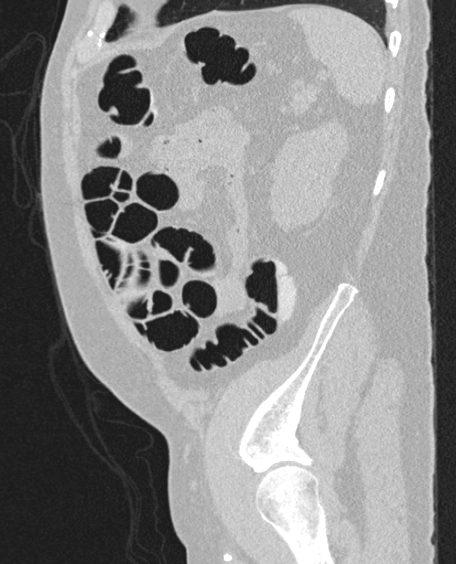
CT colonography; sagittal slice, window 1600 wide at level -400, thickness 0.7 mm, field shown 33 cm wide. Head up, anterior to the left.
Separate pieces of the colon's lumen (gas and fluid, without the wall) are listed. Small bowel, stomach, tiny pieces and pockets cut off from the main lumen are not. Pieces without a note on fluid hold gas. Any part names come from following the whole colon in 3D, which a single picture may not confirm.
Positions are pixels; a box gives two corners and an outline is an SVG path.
Patient supine: fluid settles along the posterior wall.
The plane lies 10 cm left of the midline. Colon lumen: 5 pieces.
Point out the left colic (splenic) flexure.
x1=185 y1=28 x2=254 y2=83, 2.4 cm wide.
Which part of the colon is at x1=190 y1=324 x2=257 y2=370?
Junction of the sigmoid and descending colon, 1.7 cm wide.
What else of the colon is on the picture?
Transverse colon, outline M121 55L131 57L134 65L117 73L128 74L137 71L141 76L140 82L133 86L148 91V107L133 124L116 122L111 116L118 117L119 110L114 105H110L105 110L99 104V94L105 85L104 77L110 64Z, 2.3 cm wide.
Descending colon near the sigmoid colon, x1=246 y1=262 x2=295 y2=314, 2.7 cm wide, 45% of it is fluid, near 200 HU, up to 17 mm deep, fluid at x1=273 y1=262 x2=295 y2=314.
Junction of the sigmoid and descending colon, outline M258 309L270 318L285 319L279 325H276L272 332L268 333L253 319L257 315Z, 1.0 cm wide, 15% of it is fluid, up to 9 mm deep, fluid at x1=274 y1=318 x2=285 y2=325.